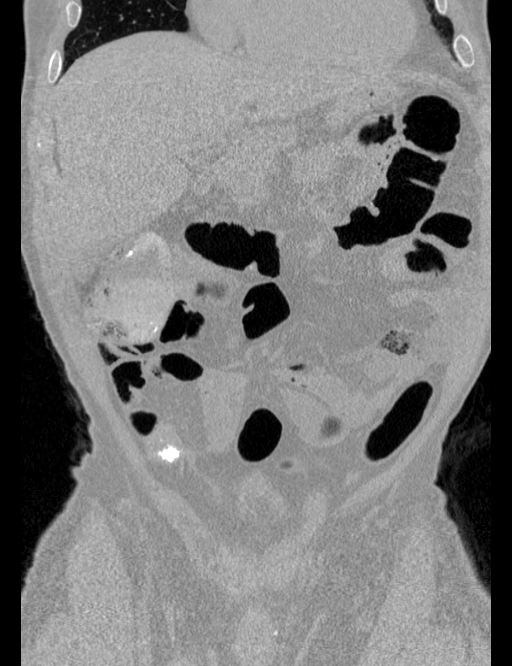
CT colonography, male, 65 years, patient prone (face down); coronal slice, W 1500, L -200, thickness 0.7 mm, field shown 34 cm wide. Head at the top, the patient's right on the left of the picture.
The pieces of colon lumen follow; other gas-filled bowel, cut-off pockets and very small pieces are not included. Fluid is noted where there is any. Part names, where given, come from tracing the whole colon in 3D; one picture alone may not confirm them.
Pixels: a box is [left, top, right, bottom], an outline [x, y, x, y, ...], a point [x, y].
5 separate pieces of colon lumen.
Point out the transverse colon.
Near the midline, outline [205, 223, 209, 225, 210, 234, 216, 225, 224, 223, 242, 228, 250, 237, 262, 231, 273, 235, 278, 272, 274, 276, 262, 274, 255, 259, 242, 269, 237, 269, 229, 264, 216, 263, 194, 250, 186, 231, 189, 226], 2.6 cm wide; on the patient's left, outline [404, 148, 444, 165, 433, 184, 404, 177, 432, 191, 427, 209, 407, 233, 389, 236, 381, 242, 355, 242, 343, 247, 335, 228, 349, 224, 357, 208, 365, 207, 375, 218, 379, 215, 380, 208, 374, 203, 378, 190, 389, 187, 389, 167], 2.9 cm wide; on the patient's left, [404, 96, 458, 152], 3.3 cm wide.
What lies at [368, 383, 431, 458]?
Sigmoid colon near the descending colon, 1.9 cm wide.
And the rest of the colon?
Cecum, on the patient's right, [84, 249, 165, 337], 4.1 cm wide, fluid-filled, almost no gas, not tagged, about 90 HU.